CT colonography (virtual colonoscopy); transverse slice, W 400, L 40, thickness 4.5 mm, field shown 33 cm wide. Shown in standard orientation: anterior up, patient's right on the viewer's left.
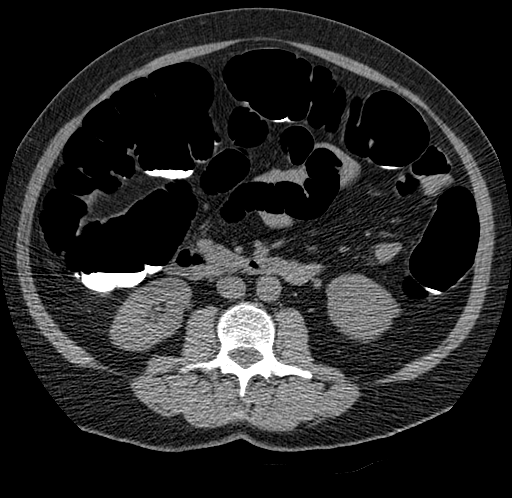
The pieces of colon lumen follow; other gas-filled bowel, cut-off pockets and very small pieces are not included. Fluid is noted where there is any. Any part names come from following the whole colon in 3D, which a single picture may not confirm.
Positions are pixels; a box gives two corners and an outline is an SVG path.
Patient supine (lying on the back): fluid settles along the posterior wall.
The slice lies about 6 cm above the iliac crests. The open lumen of the colon shows in 8 places.
1. Colonic loop, on the patient's right: outline M55 191L80 201L83 206L79 209L80 214L74 220L76 222L75 228L69 243L63 247L53 249L45 236L44 228H53L62 222L60 220H52L41 223V217L45 211L59 212L65 208L62 206H47L45 204L49 195Z; 1.4 cm wide.
2. Colonic loop, on the patient's right: outline M180 64L201 69L211 83V96L203 110L211 128L209 155H194L193 144L187 137L185 147L191 168L160 165L150 169L142 166V151L135 152L139 144L134 140L124 147L132 169L123 174L109 168L110 186L96 185L79 193L57 184L65 167L89 181L96 177L86 171L85 165L65 158V148L79 130L102 145L107 143L84 124L93 109L108 101L122 118L112 96H123L122 88L140 79L158 102L160 98L150 76Z; 3.5 cm wide; gas, with bright residue at its wall.
3. Colonic loop, on the patient's right: outline M160 190L188 215L186 228L169 257L159 269L146 273L131 286L115 285L108 290L88 286L75 274L69 254L86 228L96 222L107 226L111 220L126 217L138 202L145 203Z; 4.1 cm wide; about 15% fluid, contrast-tagged, about 1190 HU, fluid at x1=75 y1=262 x2=161 y2=290.
4. Colonic loop, on the patient's right: x1=169 y1=185 x2=195 y2=214; 0.8 cm wide.
5. Colonic loop, near the midline: x1=225 y1=51 x2=342 y2=124; 3.9 cm wide; gas-filled; some tagged residue lies along the wall.
6. Colonic loop, on the patient's left: outline M381 92L394 94L409 105L418 114L427 134L418 154L407 162L395 164L394 168H386L372 158L373 150L378 146L372 135L366 136L363 153L351 148L347 142L351 123L353 121L355 130L360 128L367 102Z; 3.2 cm wide.
7. Colonic loop, on the patient's left: x1=407 y1=281 x2=423 y2=295; 0.6 cm wide.
8. Colonic loop, on the patient's left: outline M454 189H463L472 198L478 225L477 239L470 265L441 290L421 281L410 266L412 255L423 241L441 198Z; 3.5 cm wide; gas, with bright residue at its wall.